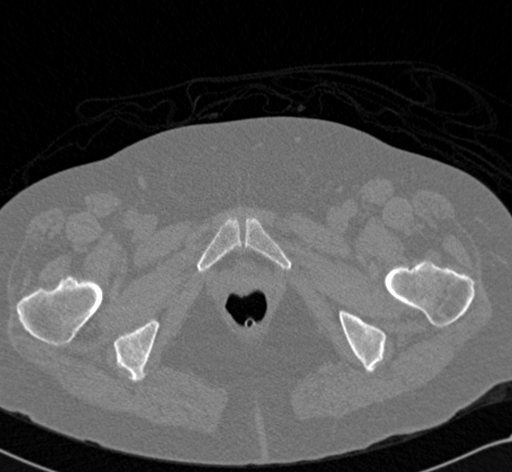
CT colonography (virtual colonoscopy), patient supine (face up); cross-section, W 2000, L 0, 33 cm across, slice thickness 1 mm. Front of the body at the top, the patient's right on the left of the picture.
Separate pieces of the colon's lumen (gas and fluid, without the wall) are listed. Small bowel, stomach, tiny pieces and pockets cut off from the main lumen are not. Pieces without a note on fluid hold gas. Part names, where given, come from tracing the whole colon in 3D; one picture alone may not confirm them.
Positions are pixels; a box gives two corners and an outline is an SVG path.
Level: about 17 cm below the iliac crests. The open lumen of the colon shows in one place.
1. Rectum, near the midline: x1=226 y1=292 x2=265 y2=324; 1.4 cm wide.